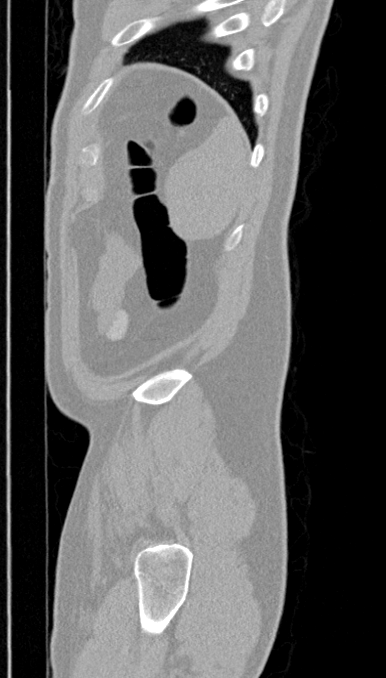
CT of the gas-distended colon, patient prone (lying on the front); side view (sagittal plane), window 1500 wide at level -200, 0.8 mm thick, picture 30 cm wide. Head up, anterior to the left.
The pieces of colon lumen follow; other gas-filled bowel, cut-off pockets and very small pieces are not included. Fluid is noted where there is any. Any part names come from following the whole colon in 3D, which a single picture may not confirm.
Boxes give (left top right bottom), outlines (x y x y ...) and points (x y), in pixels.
The plane lies 14 cm left of the midline. Colon lumen: 4 pieces.
1. Descending colon: (128 141 150 165); 1.2 cm wide.
2. Descending colon: (131 168 154 194); 1.6 cm wide.
3. Descending colon: outline (151 195 165 208 166 225 185 246 183 283 174 296 175 300 167 305 160 305 162 300 150 295 141 232 134 215 135 201); 3.3 cm wide.
4. Descending colon near the splenic flexure: (171 98 194 124); 1.6 cm wide.